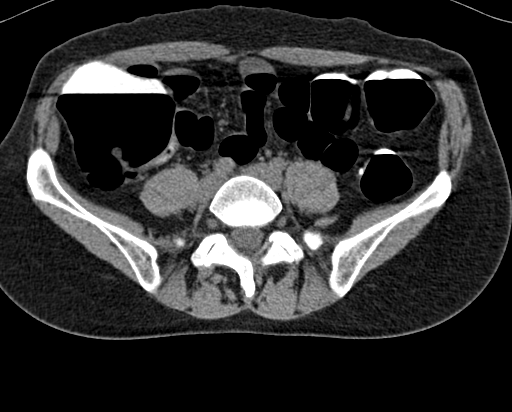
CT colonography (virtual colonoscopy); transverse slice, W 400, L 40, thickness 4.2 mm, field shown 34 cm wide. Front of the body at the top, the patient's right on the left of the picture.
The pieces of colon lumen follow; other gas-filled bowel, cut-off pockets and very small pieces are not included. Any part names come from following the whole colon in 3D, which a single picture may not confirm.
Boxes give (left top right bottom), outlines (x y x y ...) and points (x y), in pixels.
Position: prone, as the fluid layers on the front side.
Level: about 2 cm below the top of the iliac crests. Colon lumen: 4 pieces.
Upper cecum or lowest ascending colon, on the patient's right, at (58 63 172 186): 5.2 cm wide, fluid fills about 25%, contrast-tagged, about 320 HU, up to 22 mm deep, fluid at (60 63 165 95). Transverse colon, on the patient's left, at (312 74 347 131): 2.1 cm wide, about 10% fluid, tagged (590 HU), up to 5 mm deep, fluid at (317 74 347 81). Junction of the sigmoid and descending colon, on the patient's left, at (362 155 410 199): 2.6 cm wide, gas, with bright residue at its wall. Transverse colon, on the patient's left, at (366 70 432 130): 3.7 cm wide, fluid fills about 15%, tagged (840 HU), up to 8 mm deep, fluid at (368 70 419 81).